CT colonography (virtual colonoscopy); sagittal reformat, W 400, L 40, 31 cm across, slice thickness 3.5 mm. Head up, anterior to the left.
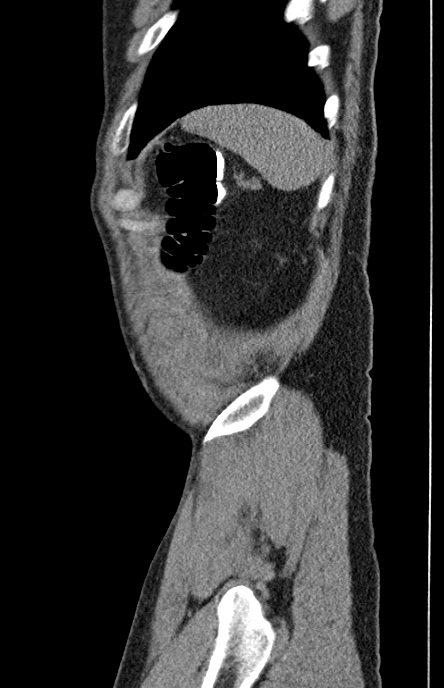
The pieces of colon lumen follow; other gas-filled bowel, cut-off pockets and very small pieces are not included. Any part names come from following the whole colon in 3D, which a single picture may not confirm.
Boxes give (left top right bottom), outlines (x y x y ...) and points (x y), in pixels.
Patient supine: fluid settles along the posterior wall.
The plane lies 12 cm left of the midline. One piece of colon lumen.
1. Descending colon running into the left colic (splenic) flexure: outline (166 144 174 149 202 145 222 159 218 181 224 192 218 201 204 202 211 212 198 212 210 217 212 225 197 230 208 239 201 242 203 250 187 253 192 264 166 246 171 238 181 247 175 236 189 235 169 228 179 218 168 207 170 201 184 198 169 190 186 179 160 180 157 159 173 153); 2.8 cm wide; fluid fills about 5%, tagged bright, near 840 HU, up to 8 mm deep, fluid at (214 151 224 201).